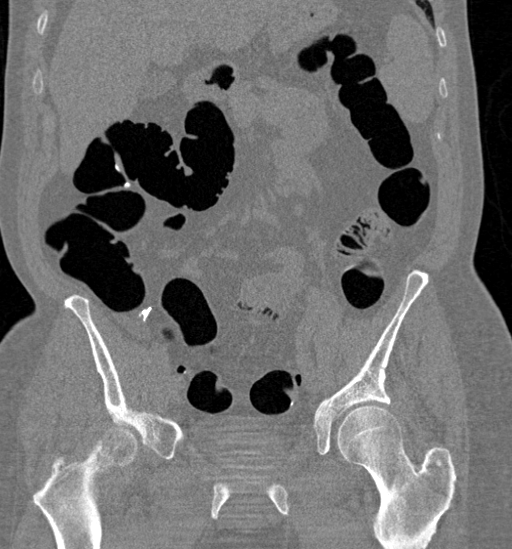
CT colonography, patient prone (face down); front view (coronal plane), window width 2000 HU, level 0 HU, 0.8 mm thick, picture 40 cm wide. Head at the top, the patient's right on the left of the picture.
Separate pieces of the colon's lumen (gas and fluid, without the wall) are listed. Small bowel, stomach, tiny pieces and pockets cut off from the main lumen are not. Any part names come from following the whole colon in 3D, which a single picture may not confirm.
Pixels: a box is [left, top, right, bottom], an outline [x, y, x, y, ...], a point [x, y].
9 separate pieces of colon lumen.
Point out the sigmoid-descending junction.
On the patient's left, [342, 269, 383, 307], 2.4 cm wide, gas-filled, no fluid.
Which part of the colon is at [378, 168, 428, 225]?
Descending colon, 3.6 cm wide, filled with gas.
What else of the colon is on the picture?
Cecum-ascending junction, on the patient's right, outline [71, 214, 84, 215, 106, 230, 113, 237, 108, 241, 110, 244, 124, 244, 128, 256, 122, 257, 131, 264, 130, 269, 143, 285, 142, 299, 136, 306, 115, 310, 85, 282, 62, 269, 60, 261, 69, 245, 65, 240, 58, 250, 47, 243, 46, 233], 3.7 cm wide, filled with gas.
Transverse colon running into the right colic (hepatic) flexure, on the patient's right, outline [203, 101, 220, 111, 233, 138, 232, 169, 226, 172, 227, 184, 214, 195, 217, 199, 212, 205, 201, 210, 186, 204, 178, 207, 150, 194, 137, 177, 128, 176, 121, 156, 113, 148, 113, 167, 123, 177, 122, 184, 90, 193, 75, 185, 75, 172, 92, 141, 98, 138, 110, 145, 106, 131, 127, 120, 143, 124, 145, 129, 153, 123, 169, 134, 171, 143, 163, 156, 174, 151, 178, 160, 175, 168, 182, 167, 183, 174, 190, 176, 194, 171, 184, 162, 180, 145, 184, 137, 199, 137, 186, 132, 185, 120, 188, 112], 3.5 cm wide, gas-filled; some tagged residue lies along the wall.
Cecum near the ascending colon, on the patient's right, outline [121, 191, 139, 195, 144, 204, 142, 214, 133, 225, 127, 228, 115, 229, 105, 221, 77, 207, 78, 205, 86, 205, 89, 197, 101, 197, 108, 193], 2.8 cm wide, no fluid.
Sigmoid colon, on the patient's right, outline [175, 279, 187, 280, 201, 292, 216, 326, 214, 337, 210, 340, 200, 344, 188, 344, 180, 325, 164, 307, 163, 292], 3.0 cm wide, gas-filled, no fluid.
Sigmoid colon, on the patient's right, [187, 371, 231, 412], 2.1 cm wide, filled with gas.
Sigmoid colon, near the midline, [250, 371, 292, 413], 2.6 cm wide, no fluid.
Descending colon running into the left colic (splenic) flexure, on the patient's left, outline [338, 35, 354, 42, 354, 51, 346, 58, 363, 54, 371, 59, 374, 74, 356, 82, 361, 85, 375, 78, 380, 83, 385, 103, 394, 109, 409, 136, 412, 156, 407, 163, 393, 168, 376, 159, 368, 142, 372, 138, 361, 134, 352, 122, 350, 110, 340, 100, 342, 84, 331, 74, 335, 60, 331, 49, 324, 50, 326, 60, 315, 70, 301, 66, 302, 51, 326, 38, 331, 42], 3.0 cm wide, no fluid.